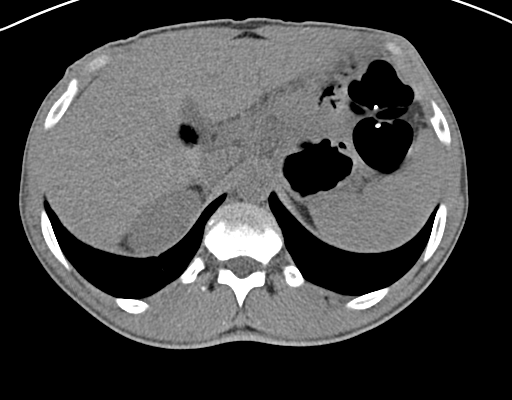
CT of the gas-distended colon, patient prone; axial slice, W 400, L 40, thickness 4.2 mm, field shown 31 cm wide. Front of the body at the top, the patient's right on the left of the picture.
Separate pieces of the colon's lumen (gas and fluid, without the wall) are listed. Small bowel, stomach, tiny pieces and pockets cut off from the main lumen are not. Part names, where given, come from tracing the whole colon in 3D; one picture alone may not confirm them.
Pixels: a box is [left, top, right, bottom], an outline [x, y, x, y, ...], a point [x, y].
Height: about 14 cm above the iliac crests. 2 separate pieces of colon lumen.
1. Left colic (splenic) flexure, on the patient's left: outline [379, 62, 387, 64, 392, 69, 396, 79, 403, 86, 409, 88, 412, 94, 409, 102, 379, 105, 375, 102, 370, 106, 351, 96, 350, 87, 356, 83, 363, 90, 365, 88, 364, 76, 374, 72, 372, 66]; 2.0 cm wide; filled with gas.
2. Descending colon near the left colic (splenic) flexure, on the patient's left: [354, 121, 411, 164]; 2.0 cm wide; no fluid.